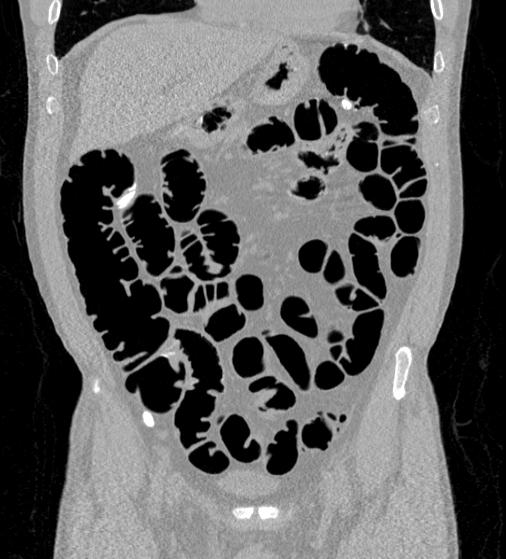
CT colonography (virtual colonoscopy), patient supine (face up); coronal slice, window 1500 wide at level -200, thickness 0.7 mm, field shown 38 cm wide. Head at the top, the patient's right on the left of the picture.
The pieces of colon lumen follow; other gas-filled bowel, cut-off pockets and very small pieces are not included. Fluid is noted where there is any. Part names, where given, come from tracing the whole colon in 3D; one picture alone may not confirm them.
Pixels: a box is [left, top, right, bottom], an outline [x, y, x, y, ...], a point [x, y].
7 separate pieces of colon lumen.
| Part | Side | Place | Width | Content |
| --- | --- | --- | --- | --- |
| stretch from the right colic (hepatic) flexure to the cecum-ascending junction | on the patient's right | outline [107, 150, 131, 164, 135, 193, 120, 207, 124, 191, 115, 196, 116, 185, 103, 184, 101, 193, 112, 205, 100, 207, 110, 210, 112, 219, 96, 223, 102, 233, 111, 228, 107, 241, 116, 232, 123, 239, 111, 250, 127, 249, 119, 261, 131, 257, 136, 264, 134, 278, 118, 280, 125, 294, 132, 294, 137, 280, 151, 285, 160, 308, 149, 317, 168, 322, 166, 337, 130, 370, 125, 367, 148, 352, 119, 360, 114, 353, 125, 341, 106, 347, 102, 336, 109, 330, 98, 331, 98, 316, 87, 312, 61, 207, 63, 184, 73, 181, 70, 169, 84, 166, 81, 157, 87, 153, 99, 151, 105, 158] | 3.2 cm | under 5% fluid, tagged bright, near 920 HU, fluid at [117, 184, 135, 207] |
| cecum | on the patient's right | outline [161, 357, 167, 360, 176, 374, 180, 372, 180, 363, 182, 364, 184, 375, 182, 379, 178, 378, 172, 383, 173, 387, 180, 389, 177, 400, 170, 403, 170, 407, 164, 412, 156, 412, 152, 409, 152, 422, 145, 415, 150, 408, 144, 404, 140, 388, 137, 385, 134, 391, 130, 391, 126, 387, 126, 381, 131, 374] | 2.6 cm | fluid fills about 5%, contrast-tagged, about 1140 HU, fluid at [145, 409, 153, 421] |
| sigmoid colon | near the midline | [233, 337, 262, 376] | 2.1 cm | gas |
| sigmoid colon | near the midline | outline [264, 377, 273, 377, 275, 380, 273, 383, 274, 385, 276, 385, 277, 383, 281, 383, 283, 386, 290, 390, 294, 396, 293, 404, 286, 408, 276, 408, 266, 405, 267, 402, 272, 399, 273, 396, 277, 393, 278, 389, 276, 387, 270, 388, 267, 386, 252, 391, 249, 388, 251, 383] | 1.4 cm | gas |
| sigmoid colon | on the patient's left | [302, 418, 331, 449] | 1.8 cm | gas |
| descending colon running into the left colic (splenic) flexure | on the patient's left | outline [338, 44, 344, 50, 349, 45, 356, 46, 355, 55, 363, 50, 373, 53, 379, 64, 398, 74, 415, 103, 416, 113, 409, 120, 417, 122, 414, 133, 385, 133, 380, 124, 388, 121, 374, 113, 378, 102, 360, 106, 362, 97, 350, 99, 347, 86, 341, 95, 327, 88, 319, 71, 320, 59, 327, 48] | 2.9 cm | gas |
| descending colon | on the patient's left | [391, 237, 418, 276] | 1.9 cm | gas |